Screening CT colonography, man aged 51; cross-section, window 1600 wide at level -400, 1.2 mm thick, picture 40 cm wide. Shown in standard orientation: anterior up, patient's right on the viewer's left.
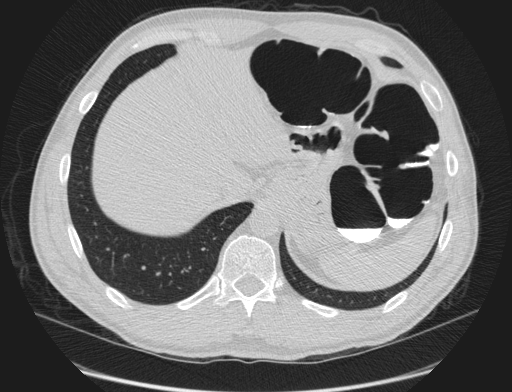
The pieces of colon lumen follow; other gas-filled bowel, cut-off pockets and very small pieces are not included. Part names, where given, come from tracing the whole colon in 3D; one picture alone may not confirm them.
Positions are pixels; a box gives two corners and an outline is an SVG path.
The fluid lies against the posterior wall of the bowel, so the patient is supine (lying on the back).
The slice lies about 17 cm above the top of the iliac crests. Colon lumen: 4 pieces.
1. Transverse colon, on the patient's left: x1=251 y1=40 x2=370 y2=127; 5.1 cm wide; filled with gas.
2. Descending colon near the left colic (splenic) flexure, on the patient's left: x1=330 y1=166 x2=385 y2=242; 3.6 cm wide; about 20% fluid, contrast-tagged, about 1220 HU, up to 13 mm deep, fluid at x1=337 y1=226 x2=381 y2=242.
3. Left colic (splenic) flexure, on the patient's left: outline M396 84L407 85L417 93L438 136L437 147L431 154L423 155L420 150L414 154L426 157L425 164L410 166L406 160L396 167H427L432 183L429 197L420 201L421 209L399 227L388 222L381 186L374 181L382 179L366 169L383 166L361 163L354 153L355 142L361 135L389 140L387 130L362 124L373 109L378 91Z; 3.8 cm wide; about 5% fluid, contrast-tagged, about 1220 HU, up to 9 mm deep, fluid at x1=421 y1=142 x2=437 y2=155, x1=407 y1=161 x2=426 y2=166 and x1=388 y1=216 x2=412 y2=227.
4. Left colic (splenic) flexure running into the transverse colon, on the patient's left: x1=355 y1=103 x2=367 y2=120; 0.5 cm wide; gas only.